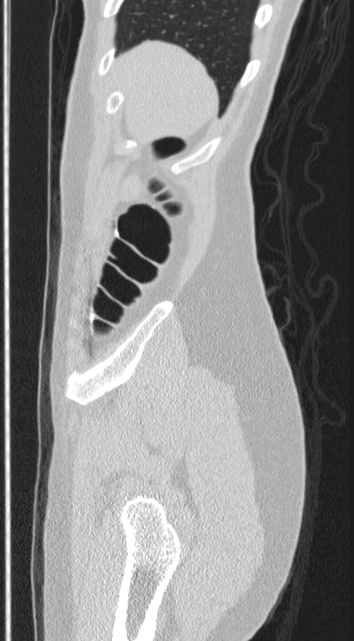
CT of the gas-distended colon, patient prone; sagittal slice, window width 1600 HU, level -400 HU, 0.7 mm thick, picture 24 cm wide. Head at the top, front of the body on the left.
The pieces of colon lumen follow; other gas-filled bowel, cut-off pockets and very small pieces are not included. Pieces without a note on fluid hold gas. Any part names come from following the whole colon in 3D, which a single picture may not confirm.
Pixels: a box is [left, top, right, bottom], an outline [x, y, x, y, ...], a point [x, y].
The plane lies 11 cm right of the midline. Colon lumen: 5 pieces.
Cecum near the ascending colon at outline [99, 289, 110, 300, 117, 303, 120, 306, 121, 313, 118, 315, 118, 319, 116, 321, 103, 318, 99, 314, 97, 314, 95, 317, 92, 314, 92, 312, 94, 314, 97, 313, 94, 308, 94, 301, 95, 297, 99, 292]: 1.3 cm wide. Ascending colon near the cecum at outline [106, 263, 114, 268, 116, 272, 126, 280, 133, 283, 138, 289, 139, 293, 133, 296, 132, 300, 126, 304, 115, 298, 101, 283]: 1.5 cm wide. Ascending colon at outline [115, 240, 121, 241, 141, 259, 152, 264, 156, 268, 155, 275, 150, 280, 139, 281, 124, 272, 116, 263, 109, 260, 109, 257, 113, 260, 117, 259, 111, 250]: 1.5 cm wide. Ascending colon at outline [133, 205, 147, 205, 156, 211, 166, 223, 169, 241, 167, 254, 163, 261, 159, 262, 149, 258, 133, 243, 115, 233, 115, 230, 119, 229, 120, 216, 126, 214]: 2.7 cm wide. Hepatic flexure at [154, 138, 183, 156]: 1.2 cm wide.